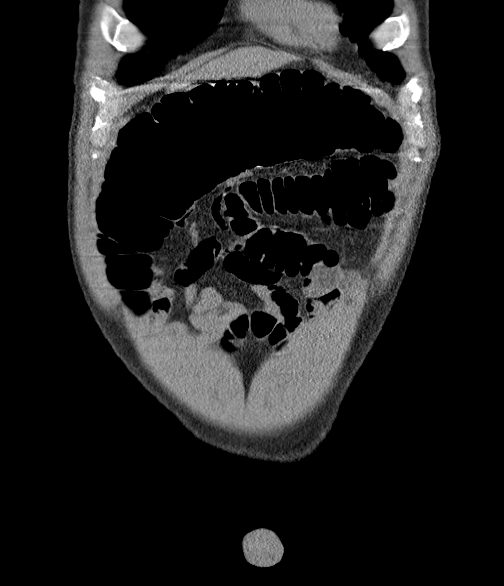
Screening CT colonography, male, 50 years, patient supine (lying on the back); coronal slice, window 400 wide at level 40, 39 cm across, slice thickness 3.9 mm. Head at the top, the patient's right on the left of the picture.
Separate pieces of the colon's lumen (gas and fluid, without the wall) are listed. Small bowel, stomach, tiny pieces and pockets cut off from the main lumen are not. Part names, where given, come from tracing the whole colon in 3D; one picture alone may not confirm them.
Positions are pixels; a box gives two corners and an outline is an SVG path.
The open lumen of the colon shows in 16 places.
1. Colon, across the midline: outline M286 71L298 73L299 92L305 72L320 75L321 92L331 85L341 98L351 89L354 103L360 92L383 119L378 145L373 128L366 150L340 144L326 154L256 163L216 182L177 217L149 211L170 223L160 224L166 234L151 250L128 246L102 230L98 200L107 167L132 121L148 114L159 125L153 109L164 106L163 97L182 93L192 106L189 92L205 85L214 92L216 85L227 92L234 85L237 94L239 85L249 84L252 95L263 94V78L273 75L282 92Z; 6.8 cm wide; no fluid.
2. Colon, on the patient's right: outline M100 240L112 242L130 251L106 253L101 248Z; 0.9 cm wide; no fluid.
3. Colon, on the patient's right: x1=108 y1=255 x2=148 y2=288; 2.5 cm wide; no fluid.
4. Colon, on the patient's right: x1=128 y1=293 x2=143 y2=306; 0.8 cm wide; gas-filled, no fluid.
5. Colon, near the midline: x1=225 y1=196 x2=246 y2=215; 1.1 cm wide; no fluid.
6. Colon, near the midline: x1=232 y1=220 x2=255 y2=233; 1.1 cm wide; no fluid.
7. Colon, near the midline: outline M247 182L254 183L259 210L253 207L241 191V185Z; 1.1 cm wide; filled with gas.
8. Colon, on the patient's left: outline M264 229L269 232L267 237L269 240L279 233L291 234L300 236L305 250L319 245L323 249L318 251L317 257L309 264L305 273L303 272L305 261L301 259L297 261L298 268L295 274L289 275L285 266L280 270L277 269V261L266 266L264 260L267 254L264 251L259 254L258 258L249 253L248 242Z; 2.4 cm wide; filled with gas.
9. Colon, near the midline: x1=252 y1=313 x2=274 y2=335; 1.5 cm wide; filled with gas.
10. Colon, near the midline: outline M260 179L266 180L268 182V191L271 200L270 211L265 208L263 198L259 190L258 181Z; 0.7 cm wide; gas only.
11. Colon, near the midline: x1=271 y1=326 x2=283 y2=341; 0.7 cm wide; gas only.
12. Colon, on the patient's left: outline M278 178L281 179V189L284 196L285 205L283 211L277 208L276 203L273 181Z; 0.7 cm wide; filled with gas.
13. Colon, on the patient's left: outline M372 157L379 162L386 192L391 196L388 208H384L383 198H379V214L374 212L370 195L366 196L367 206L363 199L358 202L369 213L366 221L358 225L350 223L347 210L343 212L344 220L339 222L330 205L323 211L313 208L306 212L298 206L295 210L290 209L287 177L291 179L294 192L297 178L305 177L311 193L313 177L323 178L328 171L333 174L334 163L346 164L349 159L355 160L356 175L362 179V159Z; 3.0 cm wide; filled with gas.
14. Colon, on the patient's left: x1=326 y1=253 x2=336 y2=263; 0.7 cm wide; no fluid.
15. Colon, on the patient's left: x1=383 y1=119 x2=399 y2=151; 1.2 cm wide; gas only.
16. Colon, on the patient's left: x1=384 y1=162 x2=394 y2=176; 0.7 cm wide; no fluid.